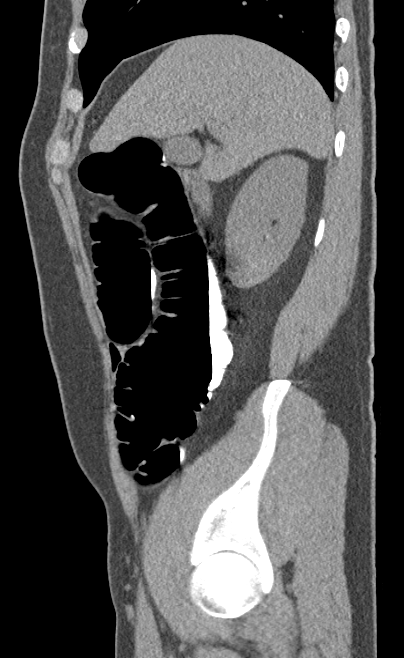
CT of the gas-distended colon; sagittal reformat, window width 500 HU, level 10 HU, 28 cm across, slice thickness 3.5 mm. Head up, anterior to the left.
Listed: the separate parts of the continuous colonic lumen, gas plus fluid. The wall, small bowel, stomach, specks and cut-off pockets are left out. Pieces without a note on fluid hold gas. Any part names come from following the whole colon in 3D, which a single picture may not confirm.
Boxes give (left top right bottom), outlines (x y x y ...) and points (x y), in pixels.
Patient supine (face up): fluid settles along the posterior wall.
The plane lies 8 cm right of the midline. 3 separate pieces of colon lumen.
| Part | Place | Width | Content |
| --- | --- | --- | --- |
| right colic (hepatic) flexure running into the ascending colon | outline (134 139 151 142 160 151 157 166 170 169 177 177 192 229 176 235 169 231 155 238 144 219 164 203 162 198 138 212 132 211 117 199 116 192 95 191 81 181 79 171 86 158 112 154) | 3.6 cm | gas |
| transverse colon | (93 221 155 341) | 3.6 cm | a little fluid, contrast-tagged, about 710 HU, up to 4 mm deep, fluid at (150 271 155 299) |
| stretch from the ascending colon to the cecum | outline (190 236 199 239 204 263 211 265 231 355 218 384 205 391 207 400 188 408 194 416 190 433 160 436 147 453 170 445 183 451 181 463 151 479 140 469 146 458 132 469 122 453 122 445 132 442 119 437 118 416 130 423 137 417 116 403 115 389 134 392 130 384 118 384 117 376 120 364 132 367 126 360 130 350 161 332 158 318 181 315 162 303 188 297 164 296 164 286 188 276 164 276 194 266 163 270 154 250) | 5.3 cm | fluid fills about 15%, contrast-tagged, about 1120 HU, up to 18 mm deep, fluid at (206 263 231 390) and (177 448 183 463) |